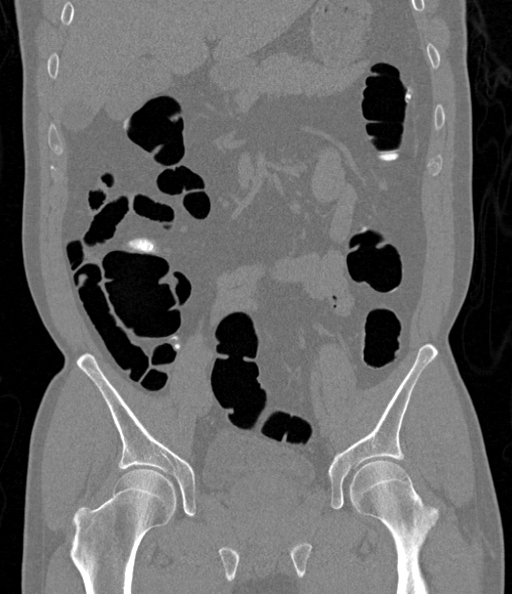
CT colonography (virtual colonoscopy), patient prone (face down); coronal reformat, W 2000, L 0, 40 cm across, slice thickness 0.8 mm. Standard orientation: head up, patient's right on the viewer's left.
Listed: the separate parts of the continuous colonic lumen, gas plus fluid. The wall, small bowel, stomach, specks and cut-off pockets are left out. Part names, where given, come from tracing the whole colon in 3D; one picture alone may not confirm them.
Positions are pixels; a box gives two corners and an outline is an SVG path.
8 separate pieces of colon lumen.
Cecum, on the patient's right, at x1=103 y1=251 x2=179 y2=336: 4.0 cm wide, filled with gas. Transverse colon near the hepatic flexure, on the patient's right, at x1=128 y1=96 x2=183 y2=165: 3.0 cm wide, filled with gas. Cecum, on the patient's right, at x1=130 y1=239 x2=153 y2=251: 0.9 cm wide, filled with fluid, tagged bright, near 910 HU. Sigmoid colon, near the midline, at x1=211 y1=312 x2=265 y2=427: 3.5 cm wide, gas-filled, no fluid. Sigmoid colon, on the patient's left, at x1=262 y1=412 x2=310 y2=442: 1.7 cm wide, gas only. Transverse colon, on the patient's left, at x1=347 y1=230 x2=400 y2=291: 3.1 cm wide, no fluid. Left colic (splenic) flexure running into the transverse colon, on the patient's left, at x1=362 y1=63 x2=405 y2=160: 3.1 cm wide, fluid fills about 5%, tagged bright, near 890 HU, fluid at x1=379 y1=153 x2=397 y2=160. Sigmoid-descending junction, on the patient's left, at x1=364 y1=309 x2=400 y2=367: 2.6 cm wide, no fluid.